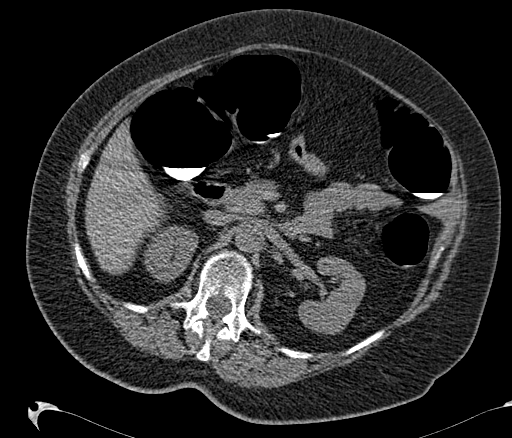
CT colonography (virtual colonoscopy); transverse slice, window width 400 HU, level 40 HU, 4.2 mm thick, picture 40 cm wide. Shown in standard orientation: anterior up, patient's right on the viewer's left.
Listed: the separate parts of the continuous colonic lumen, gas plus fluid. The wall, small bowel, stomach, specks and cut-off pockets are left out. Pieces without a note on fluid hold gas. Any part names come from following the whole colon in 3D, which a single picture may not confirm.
Boxes give (left top right bottom), outlines (x y x y ...) and points (x y), in pixels.
Patient supine: fluid settles along the back wall.
Level: about 11 cm above the top of the iliac crests. 5 separate pieces of colon lumen.
| Part | Side | Place | Width | Content |
| --- | --- | --- | --- | --- |
| hepatic flexure | on the patient's right | outline (182 88 191 90 193 100 230 135 224 152 189 179 178 179 167 172 164 163 149 160 137 145 132 130 134 118 144 103 167 92 168 104 173 105 174 93) | 5.3 cm | 5% of it is fluid, contrast-tagged, about 1120 HU, up to 12 mm deep, fluid at (164 165 203 179) |
| hepatic flexure | near the midline | outline (207 79 211 80 215 87 215 91 217 94 217 108 213 107 210 104 210 102 199 92 199 84) | 1.3 cm | gas |
| transverse colon | on the patient's left | (217 56 299 139) | 4.8 cm | gas-filled; some tagged residue lies along the wall |
| transverse colon | on the patient's left | (384 110 449 198) | 4.2 cm | 5% of it is fluid, contrast-tagged, about 820 HU, up to 6 mm deep, fluid at (415 191 442 198) |
| descending colon | on the patient's left | (388 215 427 263) | 2.6 cm | gas |
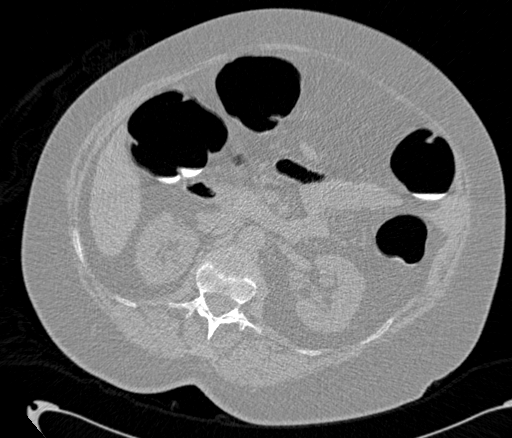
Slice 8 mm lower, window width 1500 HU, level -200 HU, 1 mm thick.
Colon lumen: 4 pieces.
| Part | Side | Place | Width | Content |
| --- | --- | --- | --- | --- |
| hepatic flexure running into the ascending colon | on the patient's right | (128 91 226 182) | 5.6 cm | about 5% fluid, contrast-tagged, about 740 HU, fluid at (158 166 201 182) |
| transverse colon | on the patient's left | (216 57 299 131) | 5.0 cm | gas |
| descending colon | on the patient's left | (376 215 426 262) | 3.1 cm | gas |
| transverse colon | on the patient's left | (391 129 453 199) | 4.1 cm | about 5% fluid, tagged bright, near 830 HU, up to 6 mm deep, fluid at (414 192 444 199) |
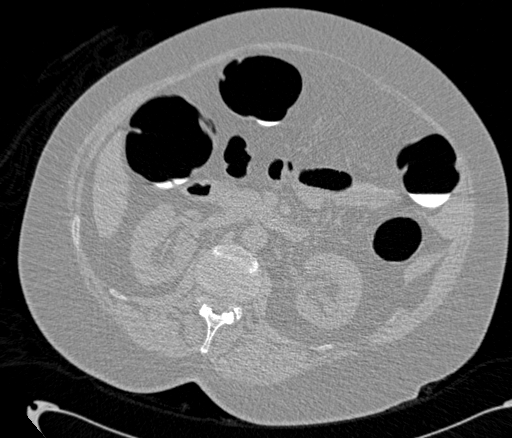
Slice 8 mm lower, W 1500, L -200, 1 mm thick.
The open lumen of the colon shows in 4 places.
| Part | Side | Place | Width | Content |
| --- | --- | --- | --- | --- |
| hepatic flexure running into the ascending colon | on the patient's right | (126 96 211 187) | 5.0 cm | 5% of it is fluid, tagged (640 HU), up to 9 mm deep, fluid at (155 177 186 187) |
| transverse colon | on the patient's left | (220 56 301 120) | 4.8 cm | gas, with bright residue at its wall |
| descending colon | on the patient's left | (374 218 420 260) | 3.2 cm | gas |
| transverse colon | on the patient's left | (397 134 458 206) | 3.8 cm | fluid fills about 15%, tagged (930 HU), up to 12 mm deep, fluid at (410 192 449 206) |